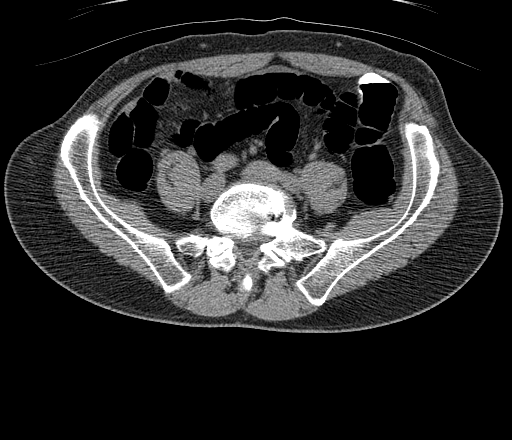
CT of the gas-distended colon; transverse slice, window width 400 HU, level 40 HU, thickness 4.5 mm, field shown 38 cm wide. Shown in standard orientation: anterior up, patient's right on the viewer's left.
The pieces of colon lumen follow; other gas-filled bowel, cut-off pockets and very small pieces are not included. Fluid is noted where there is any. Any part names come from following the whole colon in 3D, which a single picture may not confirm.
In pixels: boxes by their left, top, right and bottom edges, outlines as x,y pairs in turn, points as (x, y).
Position: prone (lying on the front), as the fluid layers on the anterior side.
Height: about 3 cm below the top of the iliac crests. 3 separate pieces of colon lumen.
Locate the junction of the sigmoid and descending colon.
On the patient's left, (l=352, t=146, r=393, b=202), 2.7 cm wide; on the patient's left, (l=357, t=129, r=379, b=143), 1.0 cm wide; sigmoid colon near the descending colon, on the patient's left, (l=361, t=73, r=396, b=128), 2.2 cm wide, fluid fills about 15%, tagged bright, near 1310 HU, up to 10 mm deep, fluid at (l=361, t=73, r=388, b=85).
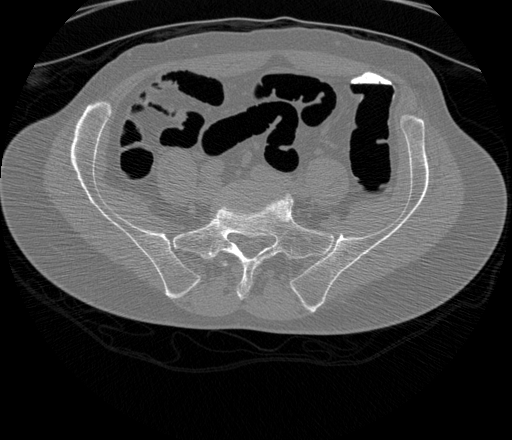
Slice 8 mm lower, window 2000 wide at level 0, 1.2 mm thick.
Colon lumen: one piece.
1. Sigmoid colon near the descending colon, on the patient's left: (l=350, t=72, r=393, b=190); 2.8 cm wide; 10% of it is fluid, tagged (1310 HU), up to 10 mm deep, fluid at (l=351, t=72, r=391, b=85).
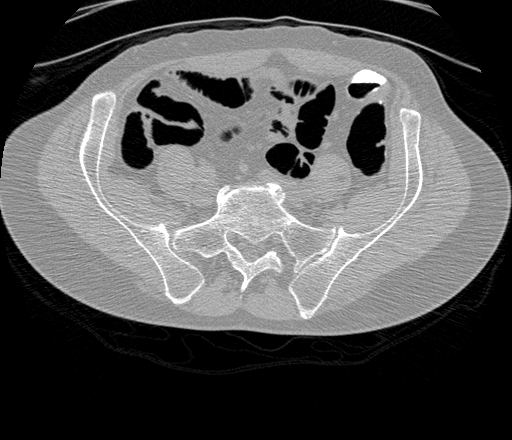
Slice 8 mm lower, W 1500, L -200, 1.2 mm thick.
Colon lumen: 2 pieces.
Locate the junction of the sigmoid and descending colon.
On the patient's left, (l=347, t=104, r=385, b=174), 2.4 cm wide.
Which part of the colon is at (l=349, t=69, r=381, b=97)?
Sigmoid colon, 1.6 cm wide, fluid fills about 60%, tagged (1470 HU), up to 12 mm deep, fluid at (l=351, t=69, r=381, b=84).